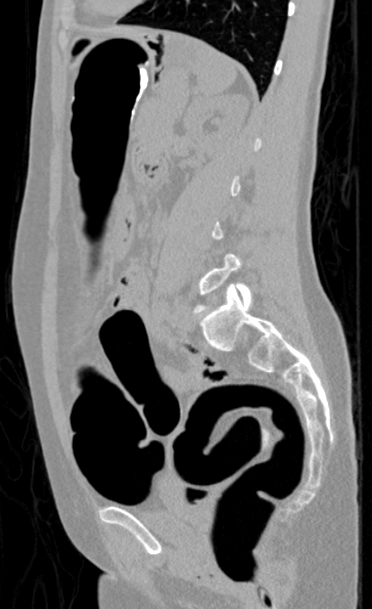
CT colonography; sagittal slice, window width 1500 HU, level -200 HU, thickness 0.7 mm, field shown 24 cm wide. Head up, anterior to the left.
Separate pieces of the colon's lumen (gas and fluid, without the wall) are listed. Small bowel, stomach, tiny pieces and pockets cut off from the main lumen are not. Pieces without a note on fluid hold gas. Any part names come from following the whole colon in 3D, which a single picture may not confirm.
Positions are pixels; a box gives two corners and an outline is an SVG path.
The fluid lies against the posterior wall of the bowel, so the patient is supine (face up).
The plane lies 3 cm left of the midline. Colon lumen: 4 pieces.
Left colic (splenic) flexure running into the transverse colon at outline M112 39L133 41L145 52L146 59L136 65L144 69L147 79L130 111L116 189L100 235L94 240L86 230L80 177L72 157V106L85 57L96 46Z: 4.3 cm wide, under 5% fluid, tagged bright, near 1350 HU, fluid at x1=135 y1=66 x2=147 y2=101. Transverse colon at outline M90 370L115 385L135 408L145 429L144 437L137 442L138 448L143 449L152 441L162 445L164 465L151 475L144 499L131 505L99 493L74 455L76 432L71 413L83 392L82 374Z: 4.3 cm wide. Sigmoid colon at outline M122 310L132 311L140 318L155 370L177 401L178 420L166 434L153 431L144 414L145 404L137 403L124 386L101 342L99 333L104 322Z: 3.0 cm wide. Stretch from the rectum to the sigmoid colon at outline M228 385H255L275 391L293 408L303 436L299 480L290 493L276 497L261 489L255 491L273 507L250 551L255 565L248 580H234L220 567L213 530L224 492L246 470L269 461L275 446L285 437L273 421L272 408L242 405L222 412L216 419L201 450L205 456L242 417L254 418L270 440L218 482L190 483L177 471L174 461V441L185 431L189 412L198 397L207 390Z: 3.3 cm wide, a little fluid, tagged (230 HU), up to 7 mm deep, fluid at x1=260 y1=428 x2=270 y2=448.